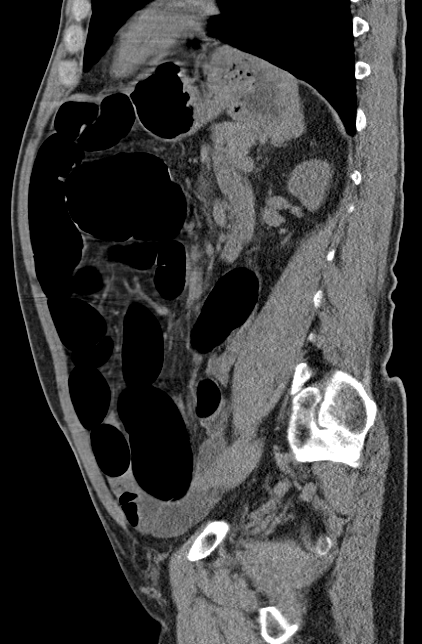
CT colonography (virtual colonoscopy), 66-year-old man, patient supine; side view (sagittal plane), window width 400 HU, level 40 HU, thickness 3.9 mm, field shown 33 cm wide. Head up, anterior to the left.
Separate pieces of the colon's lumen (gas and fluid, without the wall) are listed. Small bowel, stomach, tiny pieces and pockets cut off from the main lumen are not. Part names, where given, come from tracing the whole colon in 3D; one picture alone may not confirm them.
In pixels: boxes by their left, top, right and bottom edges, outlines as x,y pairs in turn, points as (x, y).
The plane lies 4 cm left of the midline. Colon lumen: 3 pieces.
Colonic loop at (l=67, t=154, r=183, b=240): 6.1 cm wide, gas-filled, no fluid. Colonic loop at (l=120, t=389, r=190, b=497): 4.5 cm wide, gas-filled, no fluid. Colonic loop at outline (238,270,253,276,256,283,254,302,241,322,220,340,206,346,201,345,196,333,206,302,220,281): 3.2 cm wide, gas only.